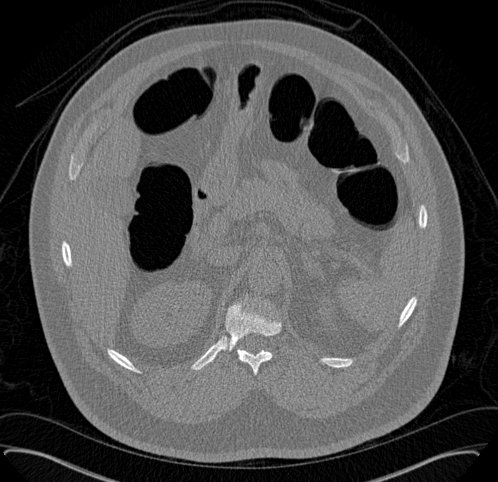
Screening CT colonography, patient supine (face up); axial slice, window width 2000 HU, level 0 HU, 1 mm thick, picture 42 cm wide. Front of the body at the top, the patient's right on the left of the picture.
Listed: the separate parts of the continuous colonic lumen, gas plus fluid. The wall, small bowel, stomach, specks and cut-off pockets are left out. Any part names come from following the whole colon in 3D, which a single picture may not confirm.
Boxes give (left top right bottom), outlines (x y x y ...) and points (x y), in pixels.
Height: about 14 cm above the iliac crests. Colon lumen: 6 pieces.
Right colic (hepatic) flexure running into the ascending colon, on the patient's right, at (129 165 192 270): 4.5 cm wide, filled with gas. Transverse colon, on the patient's right, at outline (184 68 196 69 209 87 212 95 208 104 199 115 193 113 173 128 158 133 145 132 135 121 135 104 151 86 161 80 167 81 169 76): 3.9 cm wide, filled with gas. Transverse colon, on the patient's right, at (205 69 215 86): 0.5 cm wide, no fluid. Transverse colon, on the patient's left, at (269 75 314 141): 3.4 cm wide, filled with gas. Splenic flexure running into the transverse colon, on the patient's left, at (308 101 376 167): 4.0 cm wide, no fluid. Descending colon near the splenic flexure, on the patient's left, at (337 167 397 224): 4.2 cm wide, no fluid.
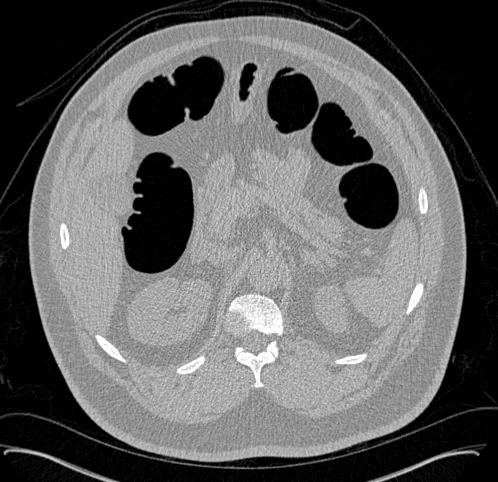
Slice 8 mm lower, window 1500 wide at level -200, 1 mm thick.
5 separate pieces of colon lumen.
Right colic (hepatic) flexure running into the ascending colon, on the patient's right, at (122 153 193 272): 4.7 cm wide, no fluid. Transverse colon, on the patient's right, at outline (201 57 215 60 223 75 207 113 193 119 190 108 185 106 183 120 169 129 155 135 139 130 128 114 138 89 158 76 165 77 175 86 173 74 176 69 184 65 190 67): 4.2 cm wide, gas only. Transverse colon, on the patient's left, at (268 68 317 132): 4.1 cm wide, gas only. Splenic flexure running into the transverse colon, on the patient's left, at outline (327 103 333 103 343 111 351 123 348 129 354 131 353 138 361 137 368 143 372 153 369 159 340 165 326 160 315 148 312 141 313 126 322 105): 3.2 cm wide, filled with gas. Descending colon near the splenic flexure, on the patient's left, at (339 164 397 228): 4.3 cm wide, filled with gas.
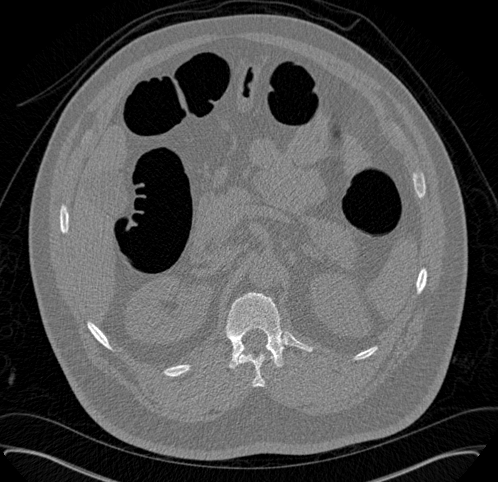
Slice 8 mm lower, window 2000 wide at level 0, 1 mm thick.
5 separate pieces of colon lumen.
Right colic (hepatic) flexure running into the ascending colon, on the patient's right, at (115 148 191 272): 4.3 cm wide, gas-filled, no fluid. Transverse colon, on the patient's right, at (124 77 185 135): 4.3 cm wide, filled with gas. Transverse colon, on the patient's right, at (175 53 229 116): 3.8 cm wide, gas-filled, no fluid. Transverse colon, on the patient's left, at (268 62 317 124): 3.6 cm wide, gas-filled, no fluid. Descending colon near the splenic flexure, on the patient's left, at (342 169 400 233): 4.6 cm wide, filled with gas.